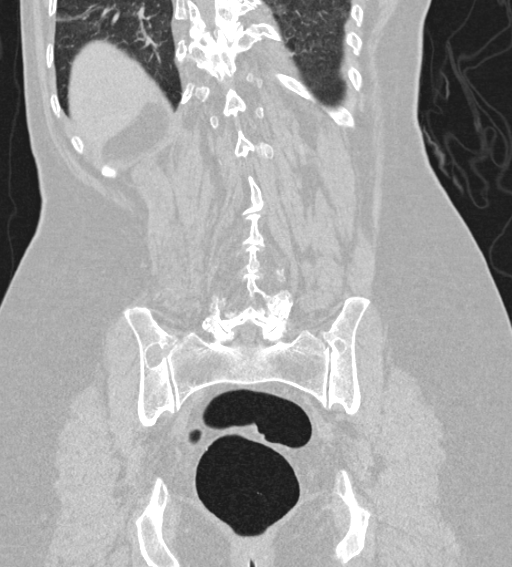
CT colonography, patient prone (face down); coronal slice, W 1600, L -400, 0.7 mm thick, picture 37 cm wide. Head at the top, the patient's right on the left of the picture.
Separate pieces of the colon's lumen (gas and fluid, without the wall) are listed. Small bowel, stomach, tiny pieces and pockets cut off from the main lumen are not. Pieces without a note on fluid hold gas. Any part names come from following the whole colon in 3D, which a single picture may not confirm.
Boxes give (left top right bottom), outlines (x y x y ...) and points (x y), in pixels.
Colon lumen: 2 pieces.
1. Rectum, across the midline: (196 436 298 534); 6.2 cm wide.
2. Sigmoid colon near the rectum, across the midline: outline (241 390 273 395 299 406 310 424 308 440 298 446 269 441 254 421 227 426 206 423 204 414 215 398); 3.1 cm wide.